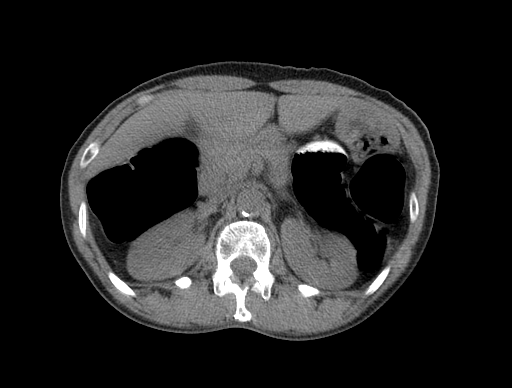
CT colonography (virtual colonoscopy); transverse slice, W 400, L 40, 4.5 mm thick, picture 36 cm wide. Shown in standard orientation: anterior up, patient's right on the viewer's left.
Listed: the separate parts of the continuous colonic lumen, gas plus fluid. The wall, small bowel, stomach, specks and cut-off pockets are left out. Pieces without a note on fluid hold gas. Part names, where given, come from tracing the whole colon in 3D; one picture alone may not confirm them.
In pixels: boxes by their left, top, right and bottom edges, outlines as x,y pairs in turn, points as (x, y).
Position: prone, as the fluid layers on the front side.
The slice lies about 12 cm above the top of the iliac crests. Colon lumen: 4 pieces.
1. Colonic loop, on the patient's right: outline (180,143,194,149,190,166,194,170,195,193,191,200,134,234,121,240,110,238,91,206,88,188,112,169,126,166,135,172,133,159,146,152); 4.3 cm wide.
2. Colonic loop, on the patient's left: outline (323,140,337,144,344,152,343,165,334,167,330,174,339,176,337,190,343,192,343,203,373,230,378,244,371,249,361,250,344,230,322,223,296,193,295,151); 2.9 cm wide; about 15% fluid, contrast-tagged, about 210 HU, up to 12 mm deep, fluid at (l=295, t=140, r=344, b=156).
3. Colonic loop, on the patient's left: (l=351, t=158, r=403, b=219); 2.9 cm wide.
4. Colonic loop, on the patient's left: (l=360, t=249, r=379, b=265); 0.6 cm wide.